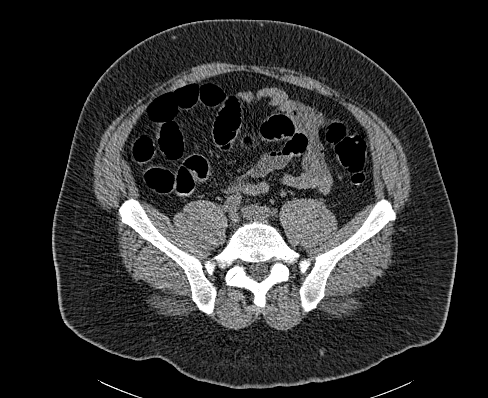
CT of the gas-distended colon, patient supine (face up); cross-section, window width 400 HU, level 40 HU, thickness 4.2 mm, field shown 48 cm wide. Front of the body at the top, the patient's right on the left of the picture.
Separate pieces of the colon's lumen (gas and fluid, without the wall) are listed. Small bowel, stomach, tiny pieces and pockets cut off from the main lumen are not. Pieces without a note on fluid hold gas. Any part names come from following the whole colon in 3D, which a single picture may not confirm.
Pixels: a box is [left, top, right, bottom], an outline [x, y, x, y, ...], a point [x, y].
The slice lies about 3 cm below the iliac crests. Colon lumen: 4 pieces.
Cecum, on the patient's right, at [149, 93, 175, 120]: 2.1 cm wide. Junction of the sigmoid and descending colon, on the patient's left, at outline [337, 124, 342, 127, 343, 135, 338, 140, 335, 138, 331, 141, 327, 137, 328, 132]: 1.1 cm wide. Junction of the sigmoid and descending colon, on the patient's left, at outline [347, 139, 352, 139, 349, 142, 356, 146, 359, 146, 361, 142, 363, 142, 365, 146, 362, 154, 362, 161, 356, 166, 353, 163, 344, 164, 340, 158, 343, 149, 341, 148, 337, 151, 336, 150, 336, 146]: 1.9 cm wide. Junction of the sigmoid and descending colon, on the patient's left, at [353, 174, 363, 182]: 0.7 cm wide.
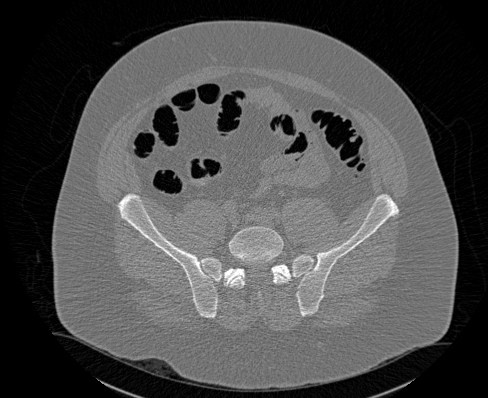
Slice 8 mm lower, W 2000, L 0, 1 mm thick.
Colon lumen: 2 pieces.
Junction of the sigmoid and descending colon, on the patient's left, at outline [316, 111, 332, 113, 333, 117, 339, 116, 342, 122, 346, 120, 350, 121, 350, 126, 347, 128, 349, 131, 353, 129, 354, 131, 352, 132, 353, 135, 348, 138, 349, 142, 355, 142, 359, 136, 361, 138, 361, 143, 354, 155, 344, 159, 341, 158, 340, 151, 344, 143, 342, 142, 336, 148, 328, 142, 325, 133, 328, 124, 326, 123, 320, 127, 321, 118, 316, 122, 313, 121, 312, 114]: 2.2 cm wide. Junction of the sigmoid and descending colon, on the patient's left, at [347, 157, 358, 166]: 0.5 cm wide.
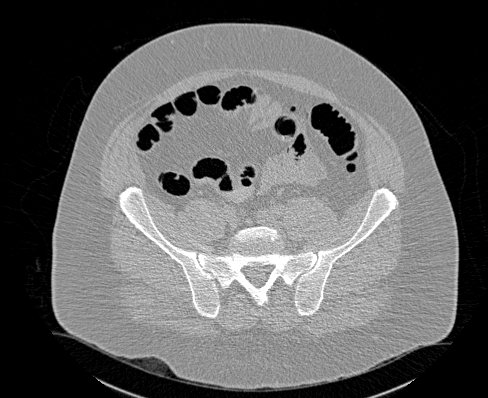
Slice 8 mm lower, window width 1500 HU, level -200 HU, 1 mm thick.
Colon lumen: 2 pieces.
Junction of the sigmoid and descending colon, on the patient's left, at outline [322, 104, 328, 104, 332, 112, 338, 112, 336, 116, 344, 119, 344, 122, 349, 124, 349, 131, 354, 133, 352, 147, 341, 154, 335, 152, 329, 143, 329, 137, 321, 132, 319, 128, 315, 128, 312, 125, 312, 110, 314, 107]: 2.3 cm wide. Junction of the sigmoid and descending colon, on the patient's left, at [347, 164, 354, 171]: 0.7 cm wide.